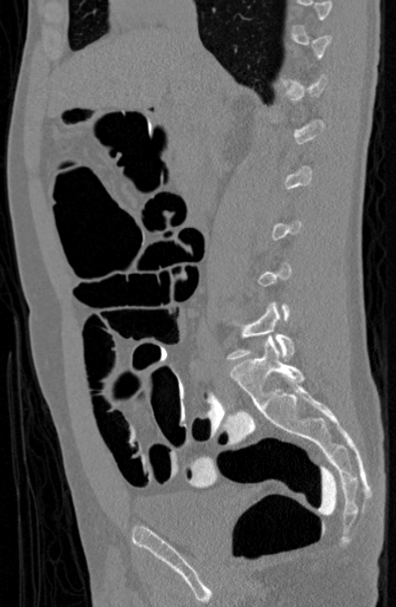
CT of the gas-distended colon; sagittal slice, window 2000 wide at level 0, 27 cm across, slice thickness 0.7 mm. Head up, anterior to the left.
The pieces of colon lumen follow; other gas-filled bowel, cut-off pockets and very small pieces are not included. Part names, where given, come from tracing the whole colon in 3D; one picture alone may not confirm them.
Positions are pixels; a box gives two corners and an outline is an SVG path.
Position: supine, as the fluid layers on the posterior side.
The plane lies 2 cm right of the midline. The open lumen of the colon shows in 5 places.
| Part | Place | Width | Content |
| --- | --- | --- | --- |
| transverse colon | x1=53 y1=168 x2=141 y2=278 | 4.9 cm | gas only |
| hepatic flexure | outline M116 112L123 116L126 112L140 113L145 119L150 139L156 128L164 133V143L158 155L166 169V179L164 181V171L161 169L159 183L151 190L139 189L124 173L125 167L117 164L122 152L116 151L112 156V146L102 143L96 136L97 122L109 113Z | 2.6 cm | gas-filled; some tagged residue lies along the wall |
| cecum | x1=114 y1=372 x2=138 y2=397 | 1.4 cm | no fluid |
| rectum near the sigmoid colon | outline M267 438L295 445L306 453L310 462L330 472L337 485L333 509L313 506L304 491L293 490L280 478L240 482L222 474L217 461L220 453L248 448Z | 2.6 cm | fluid fills about 15%, tagged (860 HU), up to 14 mm deep, fluid at x1=318 y1=465 x2=337 y2=509 |
| rectum | x1=233 y1=495 x2=325 y2=558 | 3.7 cm | a little fluid, contrast-tagged, about 240 HU, up to 5 mm deep, fluid at x1=319 y1=518 x2=325 y2=535 |